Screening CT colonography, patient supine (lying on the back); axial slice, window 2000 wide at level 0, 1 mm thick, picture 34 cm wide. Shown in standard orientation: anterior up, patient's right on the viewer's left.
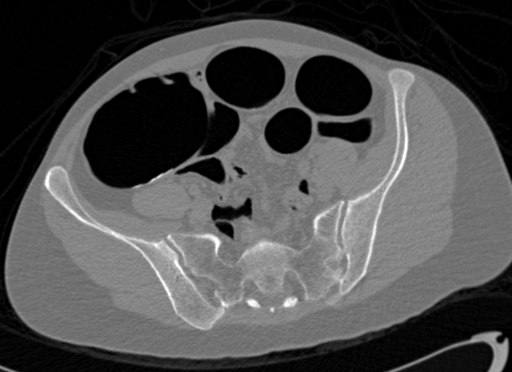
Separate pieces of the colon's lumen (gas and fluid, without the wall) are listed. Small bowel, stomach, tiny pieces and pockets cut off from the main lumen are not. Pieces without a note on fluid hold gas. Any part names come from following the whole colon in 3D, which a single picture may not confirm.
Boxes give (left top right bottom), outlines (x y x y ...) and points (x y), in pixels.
Height: about 7 cm below the top of the iliac crests. Colon lumen: 5 pieces.
1. Cecum near the ascending colon, on the patient's right: outline (175 73 184 74 201 94 208 120 215 114 215 102 236 112 238 125 234 134 211 153 201 154 202 144 182 162 145 182 119 187 102 181 84 151 97 111 123 91 135 93 135 85 142 80 158 78 171 85 174 80 165 76); 5.8 cm wide; gas-filled; some tagged residue lies along the wall.
2. Transverse colon, near the midline: (206 47 284 107); 3.9 cm wide.
3. Sigmoid colon, near the midline: (265 108 310 152); 2.8 cm wide.
4. Transverse colon, on the patient's left: (296 56 371 114); 3.7 cm wide.
5. Junction of the sigmoid and descending colon, on the patient's left: (318 119 370 141); 1.3 cm wide.